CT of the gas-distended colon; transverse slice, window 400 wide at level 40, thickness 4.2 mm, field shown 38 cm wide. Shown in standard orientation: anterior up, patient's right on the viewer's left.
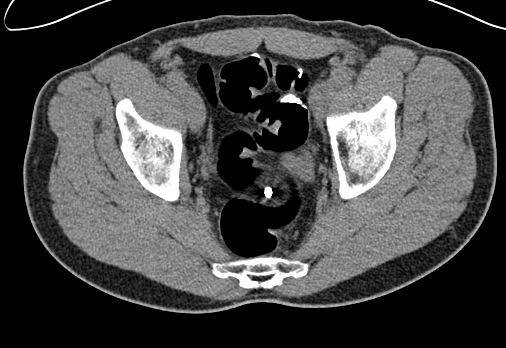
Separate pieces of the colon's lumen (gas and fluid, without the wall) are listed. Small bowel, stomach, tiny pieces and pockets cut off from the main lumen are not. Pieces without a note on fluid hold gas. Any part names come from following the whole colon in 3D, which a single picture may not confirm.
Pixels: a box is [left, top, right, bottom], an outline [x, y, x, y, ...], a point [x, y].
The fluid lies against the anterior wall of the bowel, so the patient is prone (lying on the front).
Level: about 11 cm below the iliac crests. The open lumen of the colon shows in 4 places.
1. Sigmoid colon, across the midline: outline [249, 58, 256, 58, 256, 66, 265, 79, 260, 87, 252, 83, 247, 85, 251, 101, 274, 96, 273, 104, 277, 106, 281, 104, 282, 98, 291, 95, 304, 106, 306, 133, 298, 143, 287, 147, 269, 146, 264, 133, 278, 139, 280, 137, 283, 122, 279, 117, 270, 121, 270, 116, 266, 115, 260, 119, 260, 105, 255, 109, 235, 109, 224, 102, 221, 85, 226, 85, 228, 80, 222, 75, 223, 70, 228, 65]; 2.0 cm wide; 5% of it is fluid, tagged (1160 HU), fluid at [281, 95, 304, 108].
2. Sigmoid colon, near the midline: outline [238, 137, 245, 137, 253, 144, 253, 146, 247, 146, 241, 143, 241, 148, 236, 155, 238, 160, 249, 162, 246, 169, 247, 175, 245, 182, 241, 185, 230, 182, 223, 174, 221, 166, 222, 149, 224, 144, 230, 139]; 1.6 cm wide.
3. Upper rectum or lowest sigmoid colon, near the midline: outline [235, 200, 252, 203, 272, 215, 287, 213, 285, 215, 287, 217, 283, 220, 272, 216, 270, 218, 272, 220, 263, 225, 264, 230, 275, 240, 271, 248, 258, 253, 243, 254, 229, 245, 222, 230, 222, 213, 225, 207]; 3.1 cm wide.
4. Sigmoid colon, near the midline: [277, 69, 292, 87]; 1.0 cm wide.